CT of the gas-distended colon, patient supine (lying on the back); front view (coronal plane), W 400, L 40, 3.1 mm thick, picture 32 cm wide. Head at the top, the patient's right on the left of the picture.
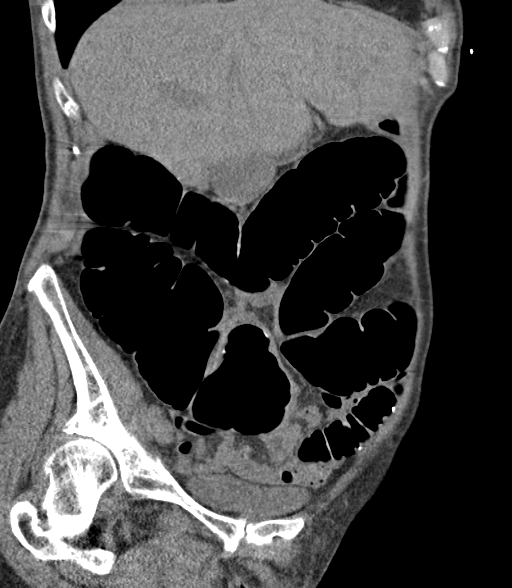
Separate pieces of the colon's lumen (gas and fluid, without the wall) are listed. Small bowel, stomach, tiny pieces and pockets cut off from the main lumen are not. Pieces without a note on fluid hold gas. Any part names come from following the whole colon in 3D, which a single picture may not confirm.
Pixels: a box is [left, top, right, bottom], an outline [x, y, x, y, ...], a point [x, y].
The open lumen of the colon shows in 10 places.
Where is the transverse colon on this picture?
On the patient's right, outline [187, 195, 201, 197, 206, 205, 195, 235, 192, 241, 186, 245, 177, 242, 172, 234, 183, 201], 1.5 cm wide; on the patient's left, outline [357, 138, 382, 138, 392, 143, 401, 155, 401, 173, 391, 178, 393, 186, 386, 196, 380, 190, 376, 193, 377, 204, 357, 209, 349, 203, 346, 217, 339, 219, 333, 214, 334, 230, 319, 240, 310, 237, 311, 248, 305, 255, 297, 256, 296, 263, 289, 264, 289, 272, 284, 276, 267, 276, 265, 285, 249, 289, 216, 271, 203, 252, 198, 251, 206, 216, 216, 205, 235, 219, 234, 260, 238, 264, 244, 227, 276, 184, 287, 173, 297, 170, 312, 152], 4.0 cm wide; on the patient's left, outline [369, 213, 377, 213, 380, 218, 390, 213, 399, 220, 397, 245, 381, 261, 377, 280, 358, 294, 349, 289, 350, 300, 335, 312, 323, 308, 321, 313, 326, 318, 321, 326, 286, 331, 280, 317, 282, 301, 302, 264, 328, 238, 347, 239, 340, 231, 341, 224, 358, 214], 3.3 cm wide; on the patient's left, outline [395, 306, 408, 309, 413, 320, 407, 362, 402, 368, 395, 365, 390, 377, 379, 374, 372, 383, 366, 379, 359, 390, 352, 388, 347, 394, 338, 394, 314, 383, 282, 350, 298, 339, 322, 337, 339, 319, 353, 320, 358, 330, 365, 333, 363, 318, 370, 311, 384, 311, 399, 323, 393, 312], 3.9 cm wide.
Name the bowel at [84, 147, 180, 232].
Right colic (hepatic) flexure, 3.8 cm wide.
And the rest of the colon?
Ascending colon near the cecum, on the patient's right, outline [95, 229, 112, 229, 145, 238, 143, 246, 148, 250, 157, 243, 169, 247, 169, 254, 155, 260, 151, 268, 156, 269, 173, 257, 179, 261, 168, 287, 170, 291, 176, 289, 186, 266, 193, 265, 207, 275, 220, 297, 219, 318, 205, 328, 216, 336, 197, 385, 183, 408, 175, 406, 175, 401, 162, 399, 141, 371, 137, 355, 145, 343, 125, 349, 102, 326, 104, 311, 96, 317, 87, 304, 82, 290, 83, 273, 87, 270, 100, 274, 108, 268, 106, 263, 86, 263, 89, 257, 108, 250, 85, 253, 88, 233], 4.3 cm wide.
Cecum, near the midline, outline [245, 325, 261, 332, 266, 339, 265, 350, 288, 384, 288, 399, 281, 406, 279, 419, 263, 431, 242, 431, 195, 417, 194, 405, 203, 384, 225, 362, 232, 332], 4.5 cm wide.
Sigmoid colon, on the patient's left, [302, 432, 328, 458], 1.1 cm wide.
Sigmoid colon, on the patient's left, outline [349, 415, 358, 426, 364, 430, 365, 433, 361, 438, 356, 439, 357, 445, 352, 446, 351, 452, 348, 452, 347, 454, 341, 452, 338, 455, 334, 455, 325, 430, 329, 429, 332, 424, 338, 421, 344, 430, 347, 429, 353, 434, 355, 430, 348, 418], 1.5 cm wide.
Sigmoid colon, on the patient's left, outline [381, 387, 387, 389, 392, 395, 393, 401, 386, 413, 383, 413, 380, 416, 379, 422, 376, 422, 374, 424, 375, 427, 372, 428, 368, 426, 353, 411, 353, 409, 357, 409, 362, 400, 367, 398, 373, 389], 1.5 cm wide.